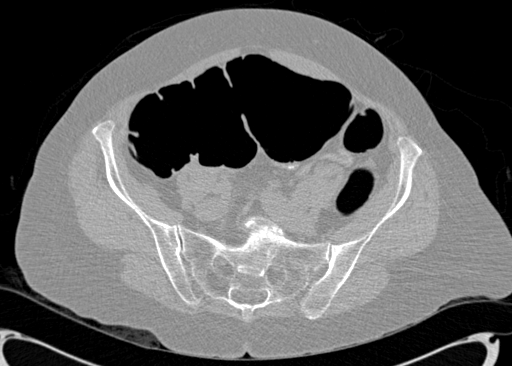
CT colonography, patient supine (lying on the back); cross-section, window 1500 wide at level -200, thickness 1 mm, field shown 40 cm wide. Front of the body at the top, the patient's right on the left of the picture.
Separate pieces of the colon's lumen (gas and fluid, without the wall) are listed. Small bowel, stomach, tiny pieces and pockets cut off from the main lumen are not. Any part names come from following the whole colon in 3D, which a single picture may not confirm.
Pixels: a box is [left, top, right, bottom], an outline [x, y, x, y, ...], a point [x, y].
Height: about 5 cm below the iliac crests. Colon lumen: 3 pieces.
Colonic loop, across the midline, at outline [248, 55, 263, 56, 302, 76, 341, 84, 350, 94, 351, 112, 336, 133, 301, 160, 279, 161, 269, 156, 243, 112, 243, 128, 256, 150, 240, 167, 201, 164, 197, 151, 190, 152, 187, 162, 176, 170, 172, 167, 170, 175, 162, 177, 137, 160, 138, 153, 129, 135, 140, 135, 129, 128, 129, 122, 143, 98, 155, 94, 161, 101, 161, 88, 185, 81, 194, 89, 194, 80, 213, 67, 221, 69, 232, 88, 227, 63]: 6.4 cm wide, filled with gas. Colonic loop, on the patient's left, at [337, 170, 372, 213]: 1.9 cm wide, filled with gas. Colonic loop, on the patient's left, at [344, 109, 382, 151]: 2.5 cm wide, filled with gas.